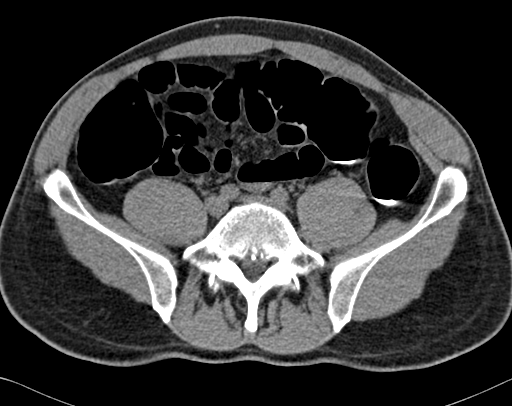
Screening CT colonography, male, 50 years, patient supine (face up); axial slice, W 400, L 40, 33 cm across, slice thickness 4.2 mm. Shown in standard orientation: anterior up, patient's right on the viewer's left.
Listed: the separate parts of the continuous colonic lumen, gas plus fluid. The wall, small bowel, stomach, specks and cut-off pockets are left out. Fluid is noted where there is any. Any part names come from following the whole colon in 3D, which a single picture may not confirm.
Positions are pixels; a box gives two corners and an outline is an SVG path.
Height: about 3 cm below the top of the iliac crests. The open lumen of the colon shows in 3 places.
1. Ascending colon near the cecum, on the patient's right: x1=79 y1=83 x2=161 y2=181; 4.2 cm wide.
2. Transverse colon, on the patient's left: outline M284 60L317 70L321 87L328 80L338 79L353 87L362 98L365 104L360 111L372 116V121L354 162H335L310 137L303 120L281 118L278 114L285 105L281 102L276 107L273 97L262 87L246 82L248 69L259 74L272 64L276 72Z; 3.6 cm wide; a little fluid, tagged bright, near 420 HU, up to 4 mm deep, fluid at x1=336 y1=158 x2=355 y2=164.
3. Junction of the sigmoid and descending colon, on the patient's left: x1=369 y1=147 x2=416 y2=197; 2.8 cm wide; gas, with bright residue at its wall.